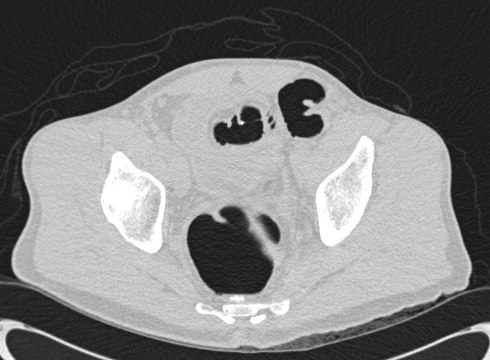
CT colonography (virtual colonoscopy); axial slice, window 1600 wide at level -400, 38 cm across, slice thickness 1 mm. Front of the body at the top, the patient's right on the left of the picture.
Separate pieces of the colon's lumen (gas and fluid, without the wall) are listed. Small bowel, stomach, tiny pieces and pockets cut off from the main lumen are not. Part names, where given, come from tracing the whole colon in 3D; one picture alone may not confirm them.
Boxes give (left top right bottom), outlines (x y x y ...) and points (x y), in pixels.
The fluid lies against the posterior wall of the bowel, so the patient is supine (lying on the back).
Level: about 12 cm below the iliac crests. The open lumen of the colon shows in 4 places.
| Part | Side | Place | Width | Content |
| --- | --- | --- | --- | --- |
| rectum near the sigmoid colon | near the midline | outline (230 207 242 213 247 233 258 243 261 254 272 267 260 290 238 300 216 292 204 281 187 239 189 227 198 216 208 215 217 223 227 224 221 210) | 5.0 cm | a little fluid, tagged bright, near 240 HU, up to 6 mm deep, fluid at (225 293 248 300) |
| sigmoid colon | near the midline | outline (247 107 254 108 259 113 260 117 254 120 261 121 262 132 260 137 243 143 226 141 222 144 217 141 214 132 215 127 219 123 223 123 226 124 227 128 230 128 234 116 236 123 240 126 243 125 246 122 241 119 241 114 244 108) | 1.5 cm | no fluid |
| upper rectum or lowest sigmoid colon | near the midline | (262 215 278 241) | 0.7 cm | filled with gas |
| sigmoid colon | on the patient's left | (279 79 324 136) | 1.8 cm | gas only |